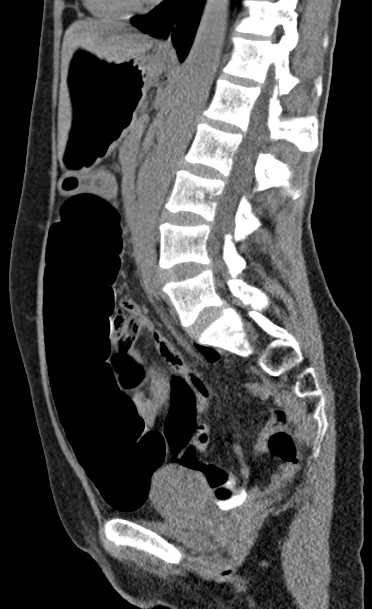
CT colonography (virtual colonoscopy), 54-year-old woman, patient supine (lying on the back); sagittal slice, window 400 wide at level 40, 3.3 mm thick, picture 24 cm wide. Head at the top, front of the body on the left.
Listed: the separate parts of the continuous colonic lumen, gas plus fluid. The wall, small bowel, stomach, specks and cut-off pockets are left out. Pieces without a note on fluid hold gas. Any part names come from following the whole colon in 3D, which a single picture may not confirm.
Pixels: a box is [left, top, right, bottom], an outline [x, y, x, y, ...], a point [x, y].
The plane lies in the midline. Colon lumen: 2 pieces.
1. Transverse colon: outline [81, 196, 97, 198, 112, 210, 120, 237, 118, 268, 114, 279, 104, 283, 111, 289, 112, 310, 106, 316, 108, 352, 103, 362, 115, 386, 130, 400, 142, 421, 142, 429, 133, 443, 139, 445, 145, 435, 153, 432, 163, 441, 163, 458, 149, 474, 144, 499, 131, 510, 112, 505, 79, 461, 60, 417, 49, 370, 44, 303, 50, 231, 53, 225, 65, 220, 64, 205]; 4.7 cm wide.
2. Cecum: outline [120, 356, 125, 357, 133, 366, 137, 367, 140, 371, 139, 378, 131, 386, 127, 386, 122, 381, 124, 371, 119, 369, 115, 362, 115, 360]; 1.1 cm wide.